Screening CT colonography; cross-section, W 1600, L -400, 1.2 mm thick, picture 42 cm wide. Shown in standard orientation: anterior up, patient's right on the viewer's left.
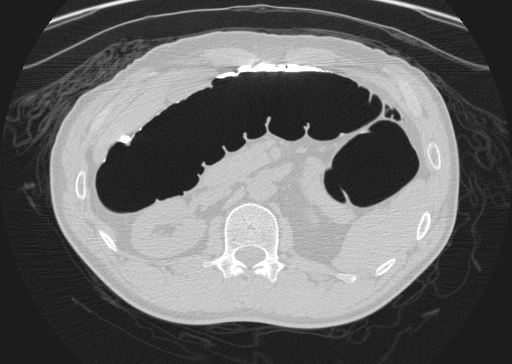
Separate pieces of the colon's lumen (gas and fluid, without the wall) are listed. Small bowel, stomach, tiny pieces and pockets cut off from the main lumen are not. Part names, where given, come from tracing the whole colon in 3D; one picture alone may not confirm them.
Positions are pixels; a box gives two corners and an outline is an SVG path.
The fluid lies against the anterior wall of the bowel, so the patient is prone (face down).
Level: about 11 cm above the top of the iliac crests. Colon lumen: 2 pieces.
Transverse colon running into the hepatic flexure, across the midline, at outline M258 64H294L328 70L367 90L369 103L373 96L377 97L380 111L365 124L341 131L330 139L312 137L308 121L302 126L304 132L300 137L286 139L270 131L268 115L263 134L249 138L244 131L245 141L237 149L230 151L223 144L224 154L218 160L211 164L203 160L196 183L182 194L156 197L152 203L133 211L112 210L102 202L96 186L97 173L120 137H129V146L147 123L173 104L211 89L218 75Z: 5.9 cm wide, fluid fills about 5%, tagged (1020 HU), fluid at x1=217 y1=64 x2=325 y2=78 and x1=118 y1=136 x2=130 y2=145. Descending colon, on the patient's left, at x1=325 y1=121 x2=418 y2=206: 5.5 cm wide, filled with gas.
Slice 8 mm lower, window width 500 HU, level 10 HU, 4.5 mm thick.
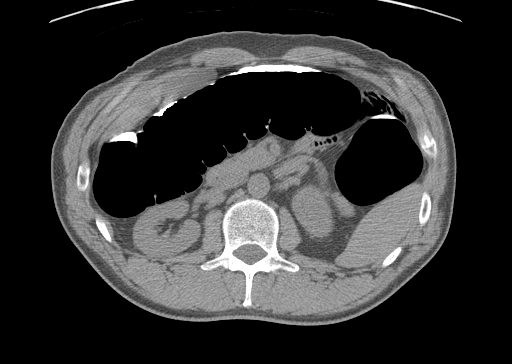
Colon lumen: 2 pieces.
Transverse colon running into the hepatic flexure, across the midline, at outline M275 65L311 68L348 83L359 96L351 122L327 133L315 132L310 123L289 138L271 130L269 116L262 135L241 133L246 142L240 149L229 151L222 143L225 155L211 165L202 157L205 169L195 170L200 182L191 190L158 202L153 191V203L129 215L100 205L94 181L112 138L133 133L137 149L138 134L146 133L152 117L162 118L167 108L240 69Z: 5.0 cm wide, 5% of it is fluid, tagged (990 HU), up to 9 mm deep, fluid at x1=231 y1=65 x2=317 y2=75 and x1=109 y1=133 x2=135 y2=145. Descending colon, on the patient's left, at x1=336 y1=114 x2=421 y2=203: 5.3 cm wide, a little fluid, contrast-tagged, about 670 HU, up to 5 mm deep, fluid at x1=374 y1=114 x2=394 y2=119.
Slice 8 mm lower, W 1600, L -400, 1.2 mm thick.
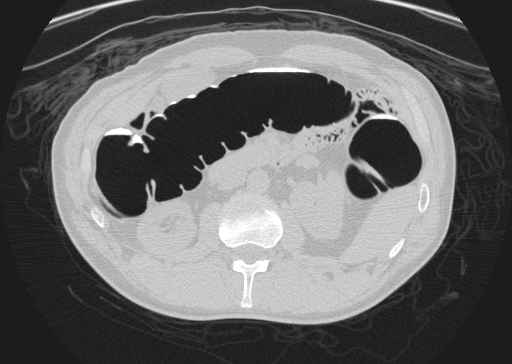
4 separate pieces of colon lumen.
Stretch from the transverse colon to the ascending colon, across the midline, at outline M259 68L308 70L343 87L353 107L336 121L303 124L296 132L275 128L270 117L257 134L241 130L240 147L230 149L221 141V157L206 163L197 156L203 168L192 166L201 175L194 187L179 183L181 194L159 201L156 181L149 180L151 192L146 182L139 214H124L109 201L96 178L106 132L130 131L126 145L132 147L136 136L147 154L142 136L155 139L147 126L157 117L166 120L169 106Z: 4.8 cm wide, a little fluid, tagged bright, near 940 HU, up to 4 mm deep, fluid at x1=253 y1=68 x2=303 y2=72, x1=105 y1=129 x2=131 y2=136 and x1=132 y1=136 x2=140 y2=144. Descending colon, on the patient's left, at outline M350 166H354L360 173L365 175L375 189V194L368 197H359L352 192L347 183L346 175L348 168Z: 1.6 cm wide, filled with gas. Descending colon, on the patient's left, at outline M380 114L397 118L417 147L421 161L412 179L392 187L366 160L359 156L352 157L349 150L359 129Z: 4.1 cm wide, 5% of it is fluid, tagged (800 HU), up to 6 mm deep, fluid at x1=374 y1=114 x2=397 y2=120. Descending colon, on the patient's left, at x1=368 y1=176 x2=386 y2=190: 0.4 cm wide, filled with gas.